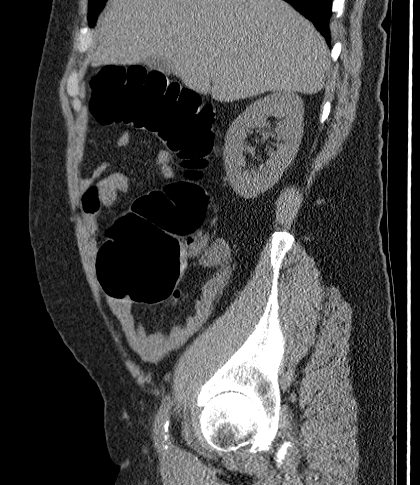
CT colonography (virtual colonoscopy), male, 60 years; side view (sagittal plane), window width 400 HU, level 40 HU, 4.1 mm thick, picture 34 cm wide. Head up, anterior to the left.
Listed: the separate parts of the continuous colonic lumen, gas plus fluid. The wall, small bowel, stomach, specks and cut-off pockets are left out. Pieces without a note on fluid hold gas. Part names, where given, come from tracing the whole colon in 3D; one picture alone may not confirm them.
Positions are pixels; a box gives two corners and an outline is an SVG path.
The fluid lies against the back wall of the bowel, so the patient is supine (face up).
The plane lies 8 cm right of the midline. 4 separate pieces of colon lumen.
Right colic (hepatic) flexure running into the ascending colon at outline M108 66L123 68V87L129 82V68L140 66L145 72L142 88L149 74L157 72L165 81L162 97L173 83L178 86L175 102L184 90L196 95L200 101L193 114L196 116L207 107L212 114L208 152L183 157L180 154L189 144L172 148L168 144L170 139H165L157 129L136 125L133 119L126 121L123 113L118 121L117 113L109 110L110 121L99 120L91 102L100 84L98 74Z: 3.1 cm wide. Cecum at x1=97 y1=215 x2=187 y2=302: 5.4 cm wide, fluid fills about 5%, not tagged, about 60 HU, up to 9 mm deep, fluid at x1=177 y1=248 x2=187 y2=280. Stretch from the ascending colon to the cecum at outline M183 182L199 187L205 197L201 219L197 224L193 222L190 230L180 233L173 231L133 210L137 200L158 192L180 215L190 221L191 219L166 191L167 187Z: 2.2 cm wide. Ascending colon at x1=184 y1=161 x2=203 y2=167: 0.6 cm wide.